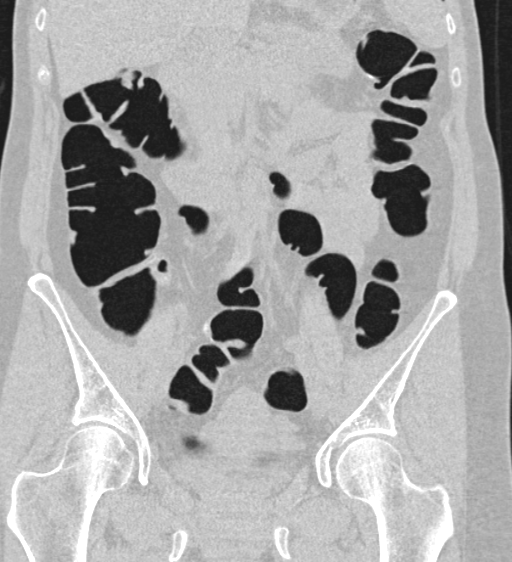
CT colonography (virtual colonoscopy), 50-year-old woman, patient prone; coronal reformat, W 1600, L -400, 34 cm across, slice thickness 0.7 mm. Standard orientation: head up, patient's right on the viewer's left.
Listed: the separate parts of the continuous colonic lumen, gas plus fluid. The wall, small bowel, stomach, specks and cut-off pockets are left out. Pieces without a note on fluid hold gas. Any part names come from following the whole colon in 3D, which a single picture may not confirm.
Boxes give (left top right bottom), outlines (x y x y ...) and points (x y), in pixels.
Colon lumen: 16 pieces.
Ascending colon near the cecum, on the patient's right, at (62 125 159 285): 4.2 cm wide. Right colic (hepatic) flexure, on the patient's right, at (64 94 90 121): 1.4 cm wide. Transverse colon running into the right colic (hepatic) flexure, on the patient's right, at outline (136 72 140 73 136 80 138 90 143 88 144 79 149 78 159 86 158 100 160 102 165 97 169 128 176 130 180 144 180 150 172 157 165 153 149 155 143 147 148 134 137 146 132 146 122 129 110 127 126 111 128 99 122 101 105 121 85 90 90 85 118 79 124 88 132 90): 2.6 cm wide. Cecum near the ascending colon, on the patient's right, at (100 269 154 334): 3.0 cm wide. Sigmoid colon, on the patient's right, at outline (183 366 188 367 196 379 210 392 211 398 209 407 200 413 190 410 190 405 186 400 172 397 170 394 171 383 177 372): 1.7 cm wide. Sigmoid colon, on the patient's right, at outline (204 345 206 347 218 348 227 360 224 364 216 365 214 367 216 370 216 375 212 379 209 379 205 373 193 363 192 360 195 355 201 354 200 348): 1.3 cm wide. Sigmoid colon, near the midline, at outline (226 310 257 311 261 316 262 324 259 336 252 346 246 349 243 353 245 354 240 354 236 357 232 355 228 348 244 350 248 344 247 342 239 337 226 338 223 341 216 340 213 337 211 322): 1.9 cm wide. Sigmoid colon, near the midline, at (265 372 306 410): 2.2 cm wide. Junction of the sigmoid and descending colon, on the patient's left, at (356 282 398 347): 2.1 cm wide. Splenic flexure, on the patient's left, at outline (375 30 401 35 415 46 415 50 404 65 380 88 376 88 375 84 381 82 381 77 366 71 360 65 357 57 359 44 360 49 363 50 368 43 369 33): 2.7 cm wide. Transverse colon near the splenic flexure, on the patient's left, at (372 120 416 162): 1.5 cm wide. Transverse colon, on the patient's left, at (372 165 429 235): 2.5 cm wide. Junction of the sigmoid and descending colon, on the patient's left, at (373 260 396 280): 1.1 cm wide. Transverse colon near the splenic flexure, on the patient's left, at outline (384 101 388 101 393 103 394 105 403 107 419 108 425 113 425 119 423 123 417 124 399 116 392 115 391 113 383 110 382 103): 1.0 cm wide. Splenic flexure, on the patient's left, at (391 69 436 99): 1.7 cm wide. Splenic flexure, on the patient's left, at (411 52 434 66): 0.6 cm wide.